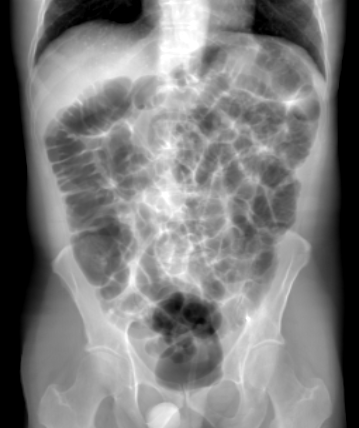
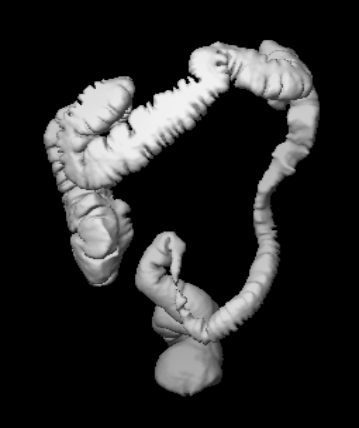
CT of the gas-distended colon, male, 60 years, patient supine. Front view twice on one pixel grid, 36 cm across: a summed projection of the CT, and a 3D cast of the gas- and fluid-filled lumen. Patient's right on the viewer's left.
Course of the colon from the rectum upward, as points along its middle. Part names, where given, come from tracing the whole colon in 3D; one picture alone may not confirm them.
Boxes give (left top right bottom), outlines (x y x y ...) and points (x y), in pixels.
Rectum: (180 385), (182 367), (211 349), (202 334).
Upper rectum or lowest sigmoid colon: (202 334), (171 320), (184 310).
Sigmoid colon: (184 310), (208 320), (179 300), (148 279), (163 244), (177 258), (179 298), (199 329), (229 317), (244 304).
Sigmoid-descending junction: (244 304), (261 277), (267 246), (264 229).
Descending colon: (264 229), (263 192), (284 159), (304 129), (306 101), (286 91), (268 79).
Splenic flexure: (268 79), (275 59), (292 82).
Transverse colon: (292 82), (261 73), (226 56), (205 67), (193 96), (161 121), (134 148), (103 169), (78 161), (84 123), (110 98), (116 106), (110 111).
Right colic (hepatic) flexure: (110 111), (75 122), (57 141).
Ascending colon: (57 141), (76 173), (86 191).
Cecum-ascending junction: (86 191), (94 213).
Cecum: (94 213), (103 246), (100 252).
Centerline length 161 cm. It holds 1,370 mL of gas and 50 mL of fluid. The largest share of the fluid, 20 mL, is in the descending colon. Widest in the cecum, 4.3 cm. The splenic flexure is 17 cm and the hepatic flexure 10 cm above the iliac crests.